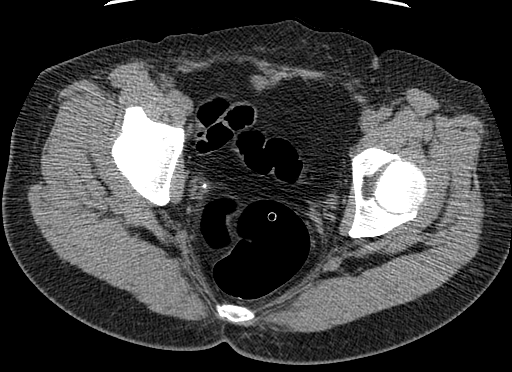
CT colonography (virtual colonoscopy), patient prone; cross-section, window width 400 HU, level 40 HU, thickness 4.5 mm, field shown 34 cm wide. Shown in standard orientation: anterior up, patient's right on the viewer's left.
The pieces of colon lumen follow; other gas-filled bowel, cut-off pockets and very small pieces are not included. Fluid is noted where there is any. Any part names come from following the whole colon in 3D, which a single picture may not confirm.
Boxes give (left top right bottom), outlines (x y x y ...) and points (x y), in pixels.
Height: about 11 cm below the iliac crests. Colon lumen: 3 pieces.
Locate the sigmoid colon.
Near the midline, outline (255 133 263 139 260 145 262 151 265 150 268 142 274 139 288 143 297 156 295 160 301 163 298 172 286 178 278 175 275 165 272 165 265 172 250 166 246 160 245 152 241 151 240 143 244 135), 1.7 cm wide.
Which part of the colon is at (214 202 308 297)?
Rectum, 3.6 cm wide.
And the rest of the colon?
Upper rectum or lowest sigmoid colon, near the midline, (203 203 227 244), 1.3 cm wide.